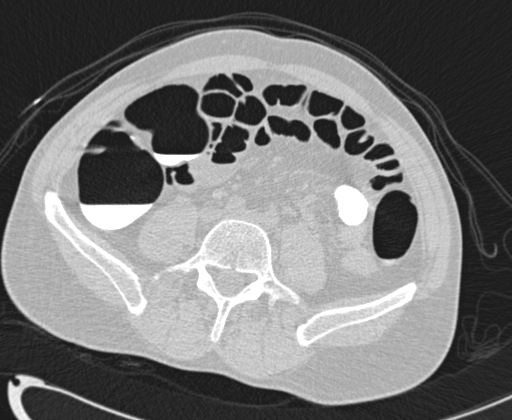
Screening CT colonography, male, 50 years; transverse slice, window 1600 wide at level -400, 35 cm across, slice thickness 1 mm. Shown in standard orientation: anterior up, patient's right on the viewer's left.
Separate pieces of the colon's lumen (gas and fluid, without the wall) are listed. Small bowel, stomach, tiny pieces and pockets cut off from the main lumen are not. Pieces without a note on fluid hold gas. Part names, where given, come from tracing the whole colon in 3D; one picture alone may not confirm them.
Positions are pixels; a box gives two corners and an outline is an SVG path.
Patient supine (face up): fluid settles along the posterior wall.
Height: about 2 cm below the iliac crests. The open lumen of the colon shows in 3 places.
Ascending colon, on the patient's right, at x1=78 y1=130 x2=162 y2=229: 5.1 cm wide, fluid fills about 20%, tagged bright, near 900 HU, up to 19 mm deep, fluid at x1=81 y1=202 x2=151 y2=229. Transverse colon, on the patient's right, at x1=125 y1=85 x2=207 y2=164: 3.5 cm wide, fluid fills about 10%, contrast-tagged, about 1030 HU, up to 9 mm deep, fluid at x1=156 y1=152 x2=198 y2=164. Sigmoid-descending junction, on the patient's left, at x1=373 y1=191 x2=416 y2=258: 2.9 cm wide.
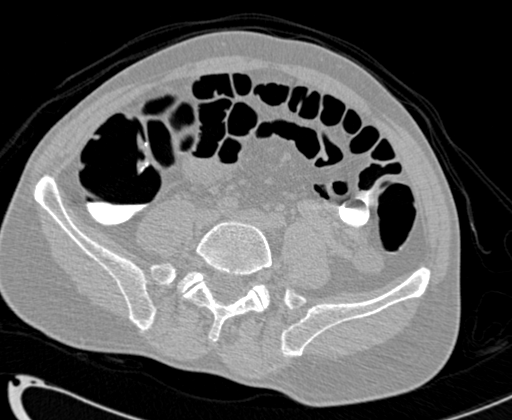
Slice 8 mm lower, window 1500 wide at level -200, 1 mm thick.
The open lumen of the colon shows in 5 places.
Ascending colon, on the patient's right, at outline M116 114L130 121L136 119L141 126L144 138L138 129L135 143L143 158L136 159V174L151 166L160 182L146 206L122 222L104 224L88 208V198L92 202L103 199L82 184L80 172L86 164L81 155L91 139L101 137L96 131Z: 3.5 cm wide, about 15% fluid, tagged (890 HU), up to 17 mm deep, fluid at x1=87 y1=200 x2=147 y2=224. Transverse colon, on the patient's right, at x1=144 y1=96 x2=172 y2=113: 0.9 cm wide. Ascending colon, on the patient's right, at x1=148 y1=121 x2=173 y2=165: 1.4 cm wide. Cecum-ascending junction, on the patient's right, at outline M182 104H186L191 108L193 119L189 123H181L178 127L175 126L172 120L174 119L176 111Z: 1.1 cm wide. Sigmoid-descending junction, on the patient's left, at x1=378 y1=184 x2=415 y2=250: 2.4 cm wide.
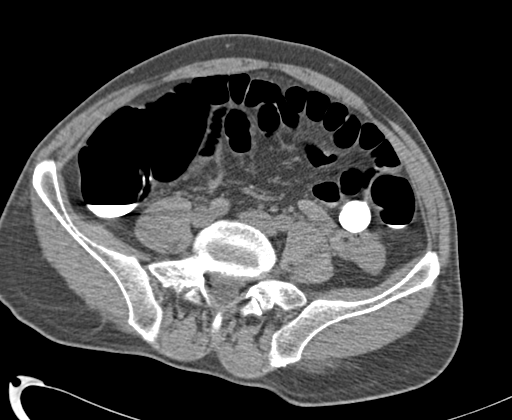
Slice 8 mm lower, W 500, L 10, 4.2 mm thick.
Colon lumen: 2 pieces.
Ascending colon near the cecum, on the patient's right, at outline M184 85L194 88L206 105L203 130L184 168L170 179H161L155 176L149 160L147 175L140 163L136 176L141 184L134 195V206L118 216L94 213L83 193L79 161L82 149L91 146L88 141L106 120L112 125L118 122L114 115L120 110L145 111L169 94L180 98L177 89Z: 4.3 cm wide, fluid fills about 5%, contrast-tagged, about 1240 HU, up to 10 mm deep, fluid at x1=87 y1=202 x2=134 y2=216. Sigmoid-descending junction, on the patient's left, at x1=372 y1=176 x2=413 y2=223: 2.2 cm wide, gas-filled; some tagged residue lies along the wall.